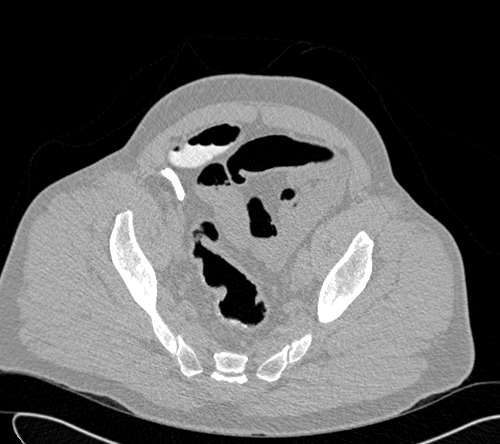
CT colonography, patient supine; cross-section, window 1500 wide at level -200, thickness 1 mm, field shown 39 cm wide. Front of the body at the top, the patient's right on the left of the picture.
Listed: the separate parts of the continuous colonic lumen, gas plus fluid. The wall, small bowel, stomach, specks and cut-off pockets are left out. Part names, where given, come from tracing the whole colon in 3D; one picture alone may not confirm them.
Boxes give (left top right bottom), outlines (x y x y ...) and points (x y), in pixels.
Height: about 10 cm below the top of the iliac crests. The open lumen of the colon shows in 2 places.
Upper rectum or lowest sigmoid colon, near the midline, at outline (199 242 254 285 256 292 253 298 254 305 262 303 264 310 261 310 263 316 259 321 246 323 222 313 219 305 228 289 223 283 211 285 206 281 203 258 194 254 196 243): 2.4 cm wide, gas, with bright residue at its wall. Sigmoid colon, on the patient's right, at (202 222 217 239): 0.8 cm wide, gas only.